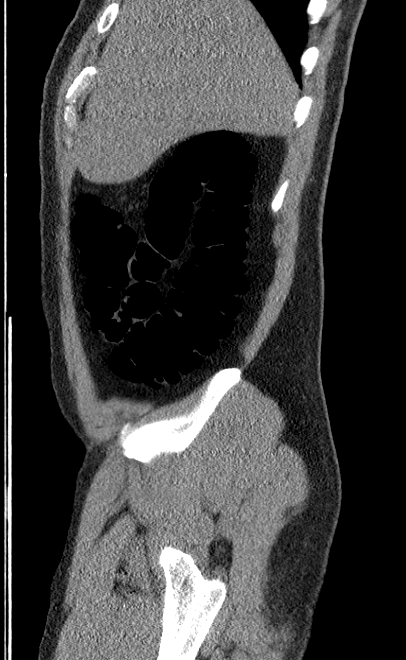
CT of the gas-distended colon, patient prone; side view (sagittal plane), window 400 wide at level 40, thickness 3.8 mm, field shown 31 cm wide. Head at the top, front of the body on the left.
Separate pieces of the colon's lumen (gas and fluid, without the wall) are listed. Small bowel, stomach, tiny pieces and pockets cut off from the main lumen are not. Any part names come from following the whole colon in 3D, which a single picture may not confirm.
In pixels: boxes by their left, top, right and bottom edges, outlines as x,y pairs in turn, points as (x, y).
The plane lies 11 cm right of the midline. Colon lumen: 3 pieces.
1. Transverse colon: (l=73, t=207, r=134, b=287); 3.3 cm wide; gas only.
2. Stretch from the right colic (hepatic) flexure to the cecum-ascending junction: outline (214,133,236,135,254,158,252,174,244,177,250,180,248,201,240,205,246,211,239,268,244,287,229,288,237,309,232,316,216,310,230,320,228,329,211,335,215,345,209,350,192,347,199,361,176,367,176,379,129,376,112,361,118,350,140,369,122,347,133,346,127,335,137,324,145,331,156,315,163,322,164,306,183,319,185,313,167,300,171,291,188,293,174,284,177,274,187,262,201,269,192,259,196,248,222,258,214,248,232,244,194,241,199,211,222,211,202,206,208,193,220,191,209,187,212,176,198,181,188,201,177,254,164,254,146,229,147,212,155,208,151,188,169,168,166,162,177,159,181,145); 3.7 cm wide; gas-filled, no fluid.
3. Transverse colon: outline (142,244,149,249,161,266,159,275,155,279,149,278,144,273,141,274,141,278,137,278,134,274,133,263,138,267,140,265,137,254,140,245); 1.4 cm wide; gas only.